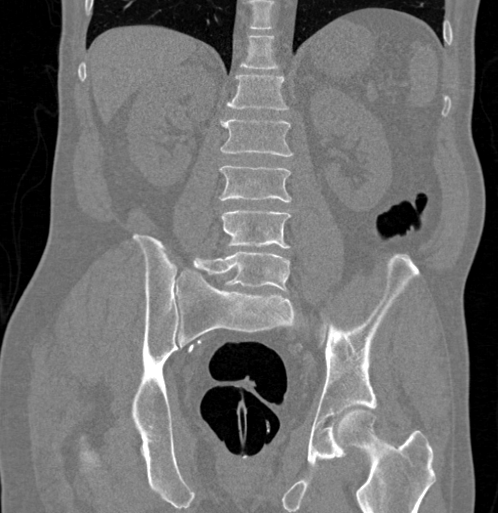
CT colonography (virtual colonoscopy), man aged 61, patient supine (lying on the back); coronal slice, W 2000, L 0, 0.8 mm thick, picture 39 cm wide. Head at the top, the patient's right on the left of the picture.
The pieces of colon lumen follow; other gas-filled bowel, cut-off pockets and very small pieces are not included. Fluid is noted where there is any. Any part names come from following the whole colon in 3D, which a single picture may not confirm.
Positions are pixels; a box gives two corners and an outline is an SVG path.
Colon lumen: 4 pieces.
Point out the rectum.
Outline M230 386L238 389L240 394L235 414L241 449L236 454L229 450L225 440L218 436L201 413L202 400L210 389Z, 2.8 cm wide; near the midline, outline M243 389L263 403L278 420V428L271 439L268 442H264L260 449L251 455L244 451L247 438L248 408L246 407Z, 2.4 cm wide.
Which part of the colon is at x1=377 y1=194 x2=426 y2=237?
Descending colon, 1.9 cm wide.
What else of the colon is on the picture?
Upper rectum or lowest sigmoid colon, near the midline, outline M246 342L262 344L280 358L286 378L280 402L264 398L256 390L255 380L250 379L248 374L234 380H219L212 376L209 365L216 351L227 343Z, 2.8 cm wide.